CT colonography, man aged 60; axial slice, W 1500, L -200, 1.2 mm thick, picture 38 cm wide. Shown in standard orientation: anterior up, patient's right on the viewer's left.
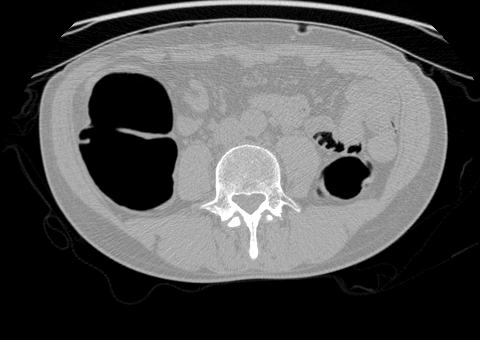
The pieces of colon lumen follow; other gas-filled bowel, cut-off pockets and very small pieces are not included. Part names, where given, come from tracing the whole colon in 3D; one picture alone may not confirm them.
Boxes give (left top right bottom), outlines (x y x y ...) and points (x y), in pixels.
The fluid lies against the anterior wall of the bowel, so the patient is prone.
Level: about 2 cm above the iliac crests. Colon lumen: 2 pieces.
Stretch from the ascending colon to the cecum, on the patient's right, at (79 65 176 209): 5.4 cm wide, a little fluid, untagged (30 HU), up to 7 mm deep, fluid at (112 65 139 73). Descending colon, on the patient's left, at (323 157 369 198): 2.8 cm wide, gas only.